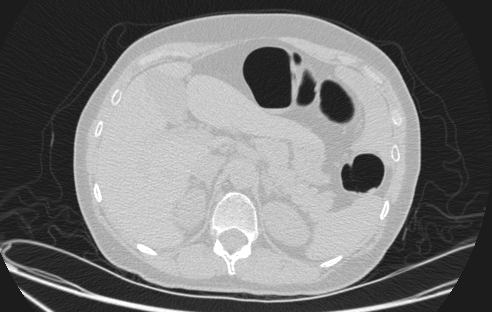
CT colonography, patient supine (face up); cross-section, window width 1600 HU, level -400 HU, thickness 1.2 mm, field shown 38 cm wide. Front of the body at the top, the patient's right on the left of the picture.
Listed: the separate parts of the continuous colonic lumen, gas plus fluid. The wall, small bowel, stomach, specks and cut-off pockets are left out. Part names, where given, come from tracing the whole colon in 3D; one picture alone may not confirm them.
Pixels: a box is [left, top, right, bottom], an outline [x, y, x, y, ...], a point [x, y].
The slice lies about 14 cm above the iliac crests. Colon lumen: 4 pieces.
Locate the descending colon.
On the patient's left, [342, 154, 383, 191], 2.5 cm wide, no fluid.
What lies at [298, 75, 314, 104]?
Transverse colon, 1.2 cm wide, gas only.
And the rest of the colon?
Transverse colon, on the patient's left, [243, 47, 290, 107], 3.5 cm wide, gas-filled, no fluid.
Transverse colon near the left colic (splenic) flexure, on the patient's left, [321, 81, 352, 121], 2.2 cm wide, no fluid.